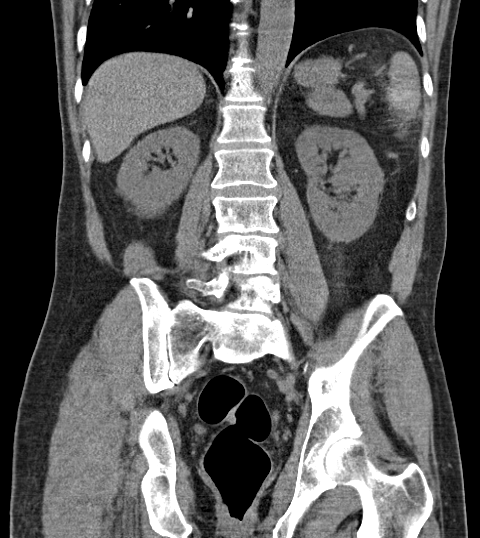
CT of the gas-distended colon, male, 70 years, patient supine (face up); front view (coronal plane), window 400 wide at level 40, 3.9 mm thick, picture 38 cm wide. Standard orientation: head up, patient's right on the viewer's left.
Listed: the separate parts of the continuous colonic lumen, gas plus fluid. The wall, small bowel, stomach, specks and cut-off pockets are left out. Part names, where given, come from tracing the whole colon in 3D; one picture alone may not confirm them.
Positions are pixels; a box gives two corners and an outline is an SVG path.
2 separate pieces of colon lumen.
1. Loop of colon: x1=200 y1=377 x2=243 y2=421; 2.4 cm wide; gas only.
2. Loop of colon, near the midline: outline M250 397L262 403L269 426L260 440L246 435L242 438L263 452L269 468L240 519L231 511L205 461L217 439L238 423L237 413Z; 4.2 cm wide; gas-filled, no fluid.